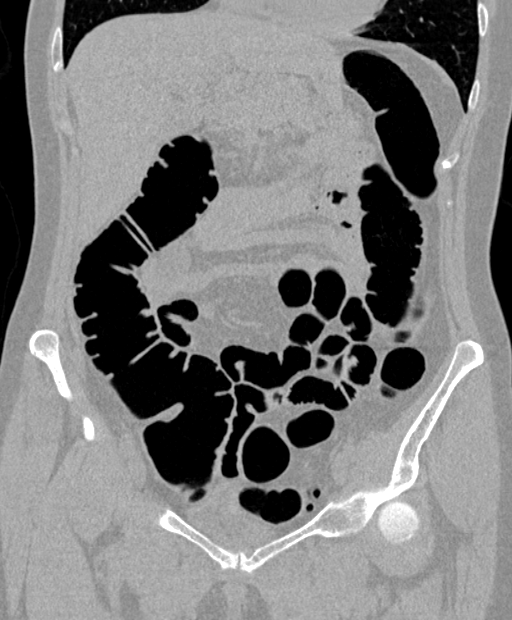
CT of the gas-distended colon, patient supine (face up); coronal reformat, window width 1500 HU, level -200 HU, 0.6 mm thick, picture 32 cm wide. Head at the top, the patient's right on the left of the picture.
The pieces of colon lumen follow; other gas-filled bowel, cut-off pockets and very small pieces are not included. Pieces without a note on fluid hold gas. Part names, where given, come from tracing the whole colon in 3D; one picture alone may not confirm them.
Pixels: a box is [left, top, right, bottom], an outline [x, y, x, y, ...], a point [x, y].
The open lumen of the colon shows in 10 places.
1. Stretch from the ascending colon to the cecum, on the patient's right: outline [114, 220, 147, 256, 130, 268, 109, 265, 135, 279, 148, 304, 138, 314, 152, 316, 155, 324, 144, 336, 158, 336, 128, 364, 167, 343, 169, 359, 185, 352, 183, 373, 193, 355, 202, 356, 230, 383, 213, 393, 229, 395, 232, 406, 201, 484, 167, 481, 145, 441, 146, 428, 175, 419, 182, 402, 140, 417, 113, 385, 115, 374, 94, 363, 100, 354, 86, 349, 98, 336, 86, 335, 82, 325, 98, 313, 80, 317, 76, 312, 74, 297, 83, 284, 75, 275, 82, 252]; 3.8 cm wide.
2. Ascending colon, on the patient's right: [121, 215, 150, 250]; 0.2 cm wide.
3. Ascending colon near the hepatic flexure, on the patient's right: outline [183, 136, 209, 147, 213, 168, 207, 174, 215, 177, 217, 190, 210, 200, 205, 195, 201, 197, 206, 207, 194, 214, 191, 226, 157, 250, 127, 209, 137, 197, 145, 195, 142, 184, 156, 161, 164, 169, 169, 166, 159, 154, 162, 147, 174, 147, 172, 141]; 3.5 cm wide.
4. Transverse colon, on the patient's right: [172, 272, 202, 289]; 0.9 cm wide; filled with fluid, untagged (50 HU).
5. Sigmoid colon, near the midline: [240, 489, 299, 523]; 1.8 cm wide.
6. Sigmoid colon, near the midline: [243, 428, 288, 482]; 2.8 cm wide.
7. Sigmoid colon, on the patient's left: [287, 410, 333, 446]; 1.9 cm wide.
8. Descending colon running into the splenic flexure, on the patient's left: outline [357, 51, 391, 61, 419, 92, 438, 142, 432, 165, 435, 185, 428, 195, 408, 190, 386, 157, 376, 118, 389, 108, 373, 109, 345, 76, 344, 59]; 3.4 cm wide.
9. Transverse colon, on the patient's left: [359, 165, 421, 326]; 3.5 cm wide.
10. Junction of the sigmoid and descending colon, on the patient's left: [381, 347, 424, 388]; 2.4 cm wide.